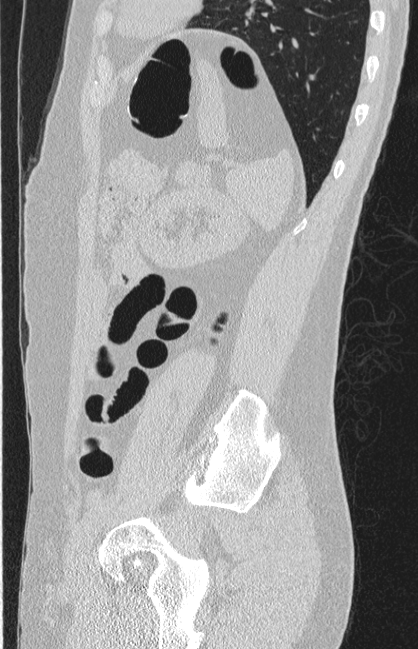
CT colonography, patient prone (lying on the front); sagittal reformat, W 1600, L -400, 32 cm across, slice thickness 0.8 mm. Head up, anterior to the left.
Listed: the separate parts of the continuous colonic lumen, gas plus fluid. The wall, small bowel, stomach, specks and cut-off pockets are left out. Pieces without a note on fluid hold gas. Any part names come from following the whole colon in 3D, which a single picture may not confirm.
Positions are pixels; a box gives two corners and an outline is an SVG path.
The plane lies 7 cm left of the midline. 3 separate pieces of colon lumen.
1. Colonic loop: outline M89 439H93L100 451L111 458L112 469L110 472L99 476H93L87 474L81 469V458L95 449L94 446L90 443Z; 1.9 cm wide.
2. Colonic loop: x1=130 y1=40 x2=190 y2=137; 4.2 cm wide.
3. Colonic loop: x1=221 y1=47 x2=256 y2=87; 2.1 cm wide.